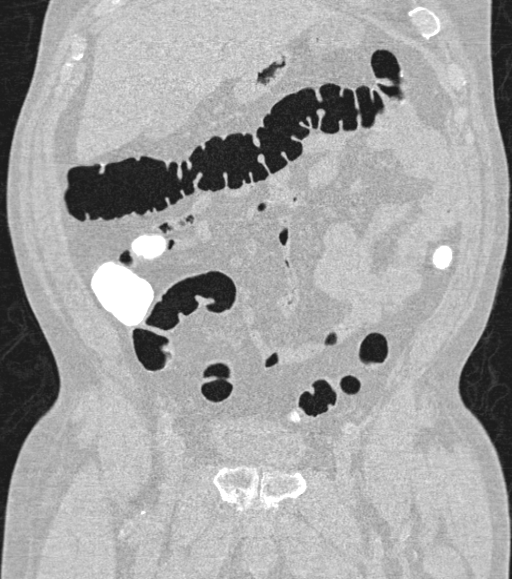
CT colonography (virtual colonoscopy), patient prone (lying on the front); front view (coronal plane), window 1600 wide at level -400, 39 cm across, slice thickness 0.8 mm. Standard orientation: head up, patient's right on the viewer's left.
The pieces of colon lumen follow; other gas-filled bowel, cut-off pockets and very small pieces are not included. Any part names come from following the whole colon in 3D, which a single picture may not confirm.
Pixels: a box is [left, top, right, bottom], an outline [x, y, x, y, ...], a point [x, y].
13 separate pieces of colon lumen.
1. Colonic loop, across the midline: outline [328, 84, 338, 86, 342, 98, 351, 90, 355, 128, 344, 128, 341, 118, 336, 131, 322, 130, 326, 111, 317, 108, 316, 127, 307, 115, 308, 125, 298, 122, 307, 134, 289, 137, 301, 145, 298, 156, 291, 160, 281, 150, 286, 163, 272, 172, 264, 154, 257, 154, 264, 179, 254, 181, 249, 170, 249, 182, 243, 178, 230, 187, 225, 170, 223, 187, 203, 189, 199, 170, 193, 190, 187, 194, 181, 188, 174, 203, 166, 196, 162, 209, 109, 219, 91, 219, 85, 211, 83, 220, 69, 211, 65, 195, 72, 168, 98, 165, 103, 174, 108, 164, 146, 157, 163, 162, 167, 171, 175, 163, 180, 182, 182, 163, 192, 168, 197, 147, 203, 151, 214, 137, 224, 141, 240, 133, 259, 148, 257, 130, 265, 127, 275, 104, 303, 89, 312, 89, 321, 103, 320, 88]; 3.9 cm wide; gas-filled, no fluid.
2. Colonic loop, on the patient's right: [91, 263, 149, 325]; 3.4 cm wide; filled with fluid, tagged bright, near 800 HU.
3. Colonic loop, on the patient's right: [132, 236, 165, 258]; 1.6 cm wide; fluid-filled, almost no gas, contrast-tagged, about 800 HU.
4. Colonic loop, on the patient's right: [133, 329, 167, 369]; 1.9 cm wide; filled with gas.
5. Colonic loop, on the patient's right: outline [209, 272, 221, 273, 233, 284, 233, 301, 228, 308, 221, 311, 211, 310, 207, 306, 213, 305, 215, 299, 196, 293, 193, 296, 196, 307, 187, 314, 179, 311, 176, 314, 177, 322, 172, 327, 164, 329, 146, 322, 169, 289, 187, 278]; 2.1 cm wide; no fluid.
6. Colonic loop, on the patient's right: [202, 379, 231, 400]; 1.6 cm wide; gas only.
7. Colonic loop, on the patient's right: [204, 364, 228, 377]; 0.9 cm wide; no fluid.
8. Colonic loop, on the patient's left: outline [318, 380, 324, 380, 334, 393, 334, 403, 328, 403, 326, 405, 325, 411, 318, 412, 315, 415, 308, 414, 299, 405, 300, 398, 301, 395, 305, 392, 313, 396, 315, 393, 315, 388, 313, 385]; 1.4 cm wide; no fluid.
9. Colonic loop, on the patient's left: [341, 376, 359, 392]; 1.2 cm wide; gas only.
10. Colonic loop, on the patient's left: outline [363, 86, 368, 88, 368, 94, 371, 100, 374, 99, 373, 91, 375, 91, 381, 100, 382, 104, 382, 107, 375, 112, 373, 120, 371, 124, 368, 126, 362, 124, 363, 120, 360, 112, 360, 105, 356, 91, 358, 88]; 1.3 cm wide; gas only.
11. Colonic loop, on the patient's left: [360, 333, 386, 362]; 1.9 cm wide; no fluid.
12. Colonic loop, on the patient's left: outline [377, 50, 386, 50, 395, 58, 398, 66, 398, 82, 394, 84, 398, 88, 398, 96, 390, 96, 384, 93, 376, 84, 377, 82, 394, 84, 396, 81, 388, 77, 377, 77, 375, 75, 371, 62, 373, 54]; 1.8 cm wide; a trace of fluid.
13. Colonic loop, on the patient's left: [433, 246, 451, 268]; 0.7 cm wide; fluid-filled, almost no gas, contrast-tagged, about 1390 HU.